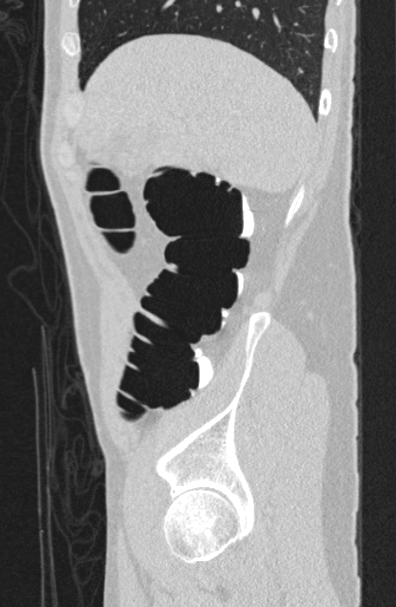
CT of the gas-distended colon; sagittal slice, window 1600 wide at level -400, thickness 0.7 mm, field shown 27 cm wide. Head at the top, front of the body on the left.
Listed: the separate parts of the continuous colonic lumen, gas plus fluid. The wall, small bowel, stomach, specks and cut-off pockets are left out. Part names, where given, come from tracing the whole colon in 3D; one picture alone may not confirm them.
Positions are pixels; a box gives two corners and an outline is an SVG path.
Patient supine: fluid settles along the back wall.
The plane lies 10 cm right of the midline. Colon lumen: 4 pieces.
1. Transverse colon running into the hepatic flexure: x1=87 y1=169 x2=118 y2=190; 1.5 cm wide; no fluid.
2. Transverse colon near the hepatic flexure: x1=91 y1=191 x2=134 y2=228; 2.3 cm wide; gas-filled, no fluid.
3. Transverse colon: outline M128 231H132L133 239L131 245L123 252L118 251L111 245V243L103 233H127Z; 1.2 cm wide; gas-filled, no fluid.
4. Stretch from the ascending colon to the cecum: outline M162 168L192 177L204 172L219 178L217 187L226 182L228 192L236 189L246 197L253 226L250 235L237 236L248 242L244 266L231 268L242 275L240 292L229 307L220 308L226 315L219 328L188 344L208 358L211 378L169 408L140 402L144 411L129 418L118 394L139 402L120 388L126 366L139 370L129 360L132 342L135 337L153 344L136 330L135 314L166 328L141 300L152 295L147 288L164 269L178 273L165 250L182 236L157 226L144 197L146 183L162 175Z; 4.5 cm wide; about 5% fluid, contrast-tagged, about 900 HU, up to 14 mm deep, fluid at x1=239 y1=196 x2=253 y2=236, x1=232 y1=269 x2=242 y2=293 and x1=192 y1=350 x2=212 y2=388.